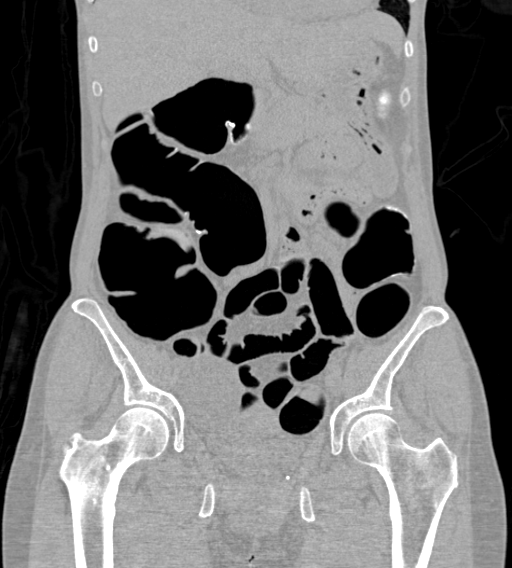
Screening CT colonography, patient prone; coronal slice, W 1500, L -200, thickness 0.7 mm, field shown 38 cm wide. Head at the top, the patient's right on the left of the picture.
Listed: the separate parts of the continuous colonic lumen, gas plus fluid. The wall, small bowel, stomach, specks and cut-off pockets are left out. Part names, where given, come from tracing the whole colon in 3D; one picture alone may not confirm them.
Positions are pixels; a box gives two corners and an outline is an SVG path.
Colon lumen: 9 pieces.
1. Cecum, on the patient's right: x1=99 y1=223 x2=215 y2=340; 4.3 cm wide; filled with gas.
2. Transverse colon near the right colic (hepatic) flexure, on the patient's right: outline M143 124L162 146L173 148L165 158L177 152L195 158L197 162L189 171L203 163L223 166L252 189L265 233L264 251L258 259L237 264L225 275L217 274L206 264L200 249V238L208 231L205 227L197 229L189 210L170 197L122 182L112 157L114 142Z; 4.5 cm wide; filled with gas.
3. Right colic (hepatic) flexure, on the patient's right: x1=117 y1=114 x2=141 y2=130; 0.5 cm wide; gas only.
4. Transverse colon, on the patient's right: outline M122 194H131L139 200H145L149 203H164L177 213L180 220L176 222H164L157 220H144L136 217L122 208L120 203V197Z; 1.4 cm wide; gas-filled, no fluid.
5. Transverse colon, on the patient's right: x1=152 y1=79 x2=252 y2=153; 4.2 cm wide; gas, with bright residue at its wall.
6. Sigmoid colon, on the patient's left: x1=280 y1=397 x2=322 y2=433; 2.5 cm wide; gas only.
7. Transverse colon, on the patient's left: x1=326 y1=204 x2=357 y2=236; 1.7 cm wide; gas only.
8. Transverse colon, on the patient's left: x1=343 y1=210 x2=413 y2=288; 3.9 cm wide; gas, with bright residue at its wall.
9. Sigmoid-descending junction, on the patient's left: x1=357 y1=283 x2=408 y2=336; 3.1 cm wide; filled with gas.